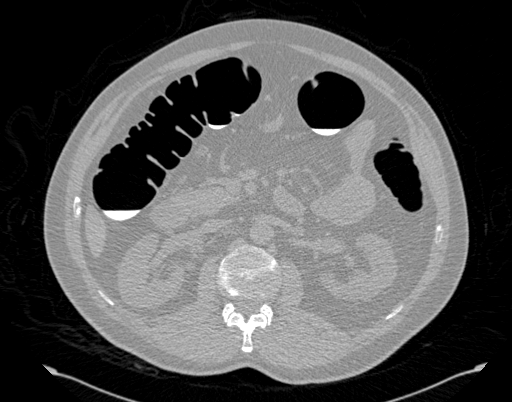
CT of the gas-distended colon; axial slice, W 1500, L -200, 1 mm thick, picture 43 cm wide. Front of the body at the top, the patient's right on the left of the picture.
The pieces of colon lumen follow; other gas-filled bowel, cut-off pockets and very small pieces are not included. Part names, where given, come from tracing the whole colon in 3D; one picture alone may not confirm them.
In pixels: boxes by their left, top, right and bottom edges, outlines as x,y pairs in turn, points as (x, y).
Patient supine: fluid settles along the posterior wall.
The slice lies about 12 cm above the iliac crests. 3 separate pieces of colon lumen.
| Part | Side | Place | Width | Content |
| --- | --- | --- | --- | --- |
| transverse colon running into the hepatic flexure | on the patient's right | outline (228,58,240,60,247,81,248,67,259,75,255,100,242,112,230,110,227,123,210,123,202,110,204,124,190,113,201,130,194,137,174,126,191,142,183,156,170,151,176,165,166,168,145,154,164,172,158,186,150,177,145,180,155,191,151,199,125,219,105,214,93,192,102,158,116,145,129,147,132,127,140,131,142,121,153,126,145,116,156,115,149,109,156,98,174,104,166,95,173,82,179,85,189,75,196,88,198,70) | 4.4 cm | a little fluid, tagged bright, near 900 HU, up to 10 mm deep, fluid at (l=103, t=209, r=139, b=220) |
| transverse colon | on the patient's left | (l=298, t=72, r=363, b=134) | 4.2 cm | 5% of it is fluid, tagged bright, near 1140 HU, up to 6 mm deep, fluid at (l=313, t=128, r=339, b=134) |
| descending colon | on the patient's left | outline (391,144,400,144,402,147,397,149,400,152,409,153,412,163,416,167,421,204,415,210,408,210,400,203,399,198,394,195,375,166,374,159,377,153,387,150) | 2.8 cm | gas only |
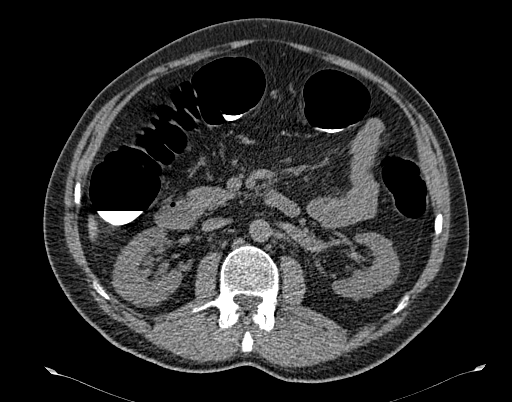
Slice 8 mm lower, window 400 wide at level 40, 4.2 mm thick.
7 separate pieces of colon lumen.
| Part | Side | Place | Width | Content |
| --- | --- | --- | --- | --- |
| ascending colon near the hepatic flexure | on the patient's right | (l=91, t=148, r=159, b=224) | 4.6 cm | 15% of it is fluid, contrast-tagged, about 970 HU, up to 12 mm deep, fluid at (l=98, t=210, r=141, b=224) |
| hepatic flexure | on the patient's right | outline (163,122,178,128,183,136,182,145,177,150,171,148,162,139,160,140,159,142,171,153,170,158,164,161,159,158,155,158,142,142,148,134,157,131,157,124,161,124) | 1.6 cm | no fluid |
| transverse colon near the hepatic flexure | on the patient's right | outline (185,86,190,87,193,97,193,106,197,112,197,115,194,114,184,104,180,104,175,100,177,92,180,95,182,95,184,92,182,88) | 1.1 cm | gas-filled, no fluid |
| transverse colon near the hepatic flexure | on the patient's right | (l=178, t=111, r=188, b=123) | 0.8 cm | gas-filled, no fluid |
| transverse colon | near the midline | (l=192, t=58, r=264, b=123) | 4.3 cm | under 5% fluid, tagged (1080 HU), up to 6 mm deep, fluid at (l=224, t=113, r=241, b=119) |
| transverse colon | on the patient's left | (l=304, t=71, r=368, b=132) | 4.6 cm | a little fluid, tagged (580 HU), up to 4 mm deep, fluid at (l=321, t=128, r=341, b=132) |
| descending colon | on the patient's left | (l=383, t=159, r=425, b=215) | 2.6 cm | filled with gas |
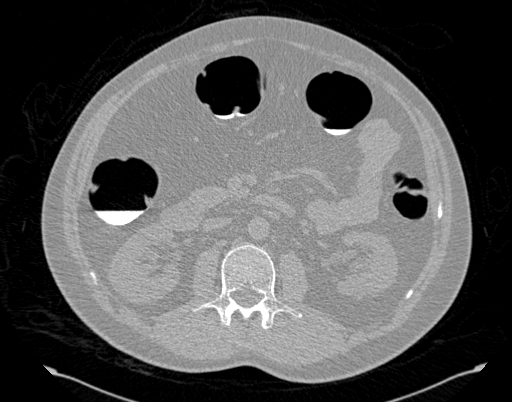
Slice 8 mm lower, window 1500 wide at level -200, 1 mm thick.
The open lumen of the colon shows in 5 places.
| Part | Side | Place | Width | Content |
| --- | --- | --- | --- | --- |
| ascending colon near the hepatic flexure | on the patient's right | (l=90, t=158, r=157, b=224) | 3.9 cm | fluid fills about 15%, tagged (1020 HU), up to 13 mm deep, fluid at (l=96, t=209, r=142, b=224) |
| transverse colon | near the midline | (l=196, t=56, r=259, b=118) | 4.5 cm | under 5% fluid, contrast-tagged, about 700 HU, up to 7 mm deep, fluid at (l=222, t=111, r=244, b=118) |
| transverse colon | on the patient's left | (l=306, t=71, r=371, b=134) | 4.2 cm | about 5% fluid, contrast-tagged, about 1080 HU, up to 7 mm deep, fluid at (l=326, t=127, r=349, b=134) |
| descending colon | on the patient's left | (l=393, t=192, r=426, b=218) | 1.8 cm | gas-filled, no fluid |
| descending colon | on the patient's left | (l=396, t=175, r=421, b=188) | 0.8 cm | gas-filled, no fluid |